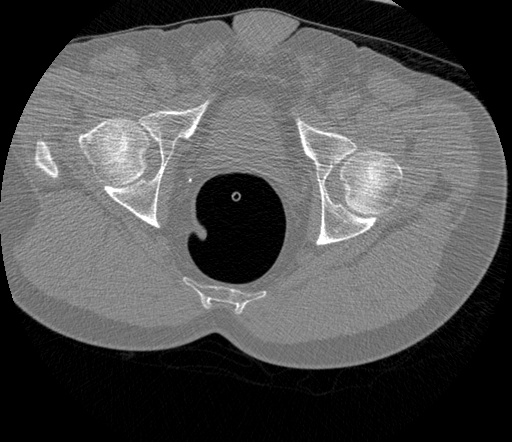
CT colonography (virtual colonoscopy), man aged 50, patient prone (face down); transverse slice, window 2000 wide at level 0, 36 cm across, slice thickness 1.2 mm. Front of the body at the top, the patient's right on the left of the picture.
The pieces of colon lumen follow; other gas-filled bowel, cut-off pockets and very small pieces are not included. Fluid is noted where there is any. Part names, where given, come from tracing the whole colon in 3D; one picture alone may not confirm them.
Boxes give (left top right bottom), outlines (x y x y ...) and points (x y), in pixels.
The slice lies about 14 cm below the iliac crests. One piece of colon lumen.
Rectum, near the midline, at (188 173 285 283): 5.5 cm wide.